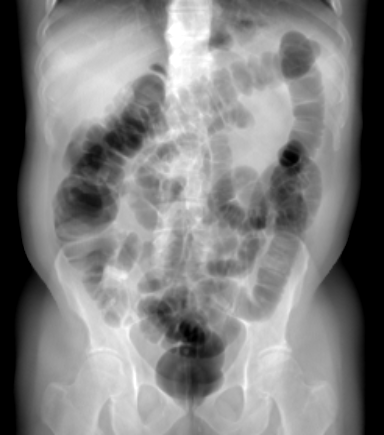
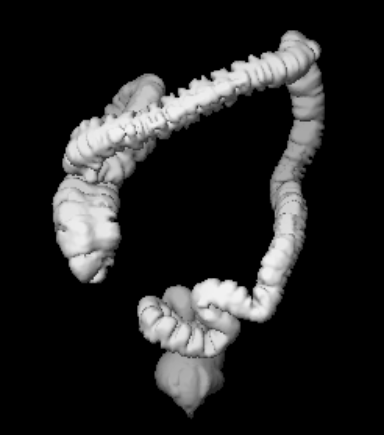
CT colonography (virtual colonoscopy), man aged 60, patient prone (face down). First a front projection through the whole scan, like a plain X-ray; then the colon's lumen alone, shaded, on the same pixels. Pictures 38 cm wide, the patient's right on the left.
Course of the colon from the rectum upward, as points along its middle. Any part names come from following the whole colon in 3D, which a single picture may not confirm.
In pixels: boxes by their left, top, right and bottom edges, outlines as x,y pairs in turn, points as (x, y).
Rectum: (191, 409) -> (202, 376) -> (199, 351) -> (191, 332).
Upper rectum or lowest sigmoid colon: (191, 332) -> (172, 311) -> (186, 310).
Sigmoid colon: (186, 310) -> (199, 333) -> (169, 321) -> (147, 310) -> (163, 334) -> (198, 349) -> (228, 333) -> (205, 308) -> (224, 295) -> (257, 310).
Sigmoid-descending junction: (257, 310) -> (274, 276) -> (289, 241) -> (291, 225).
Descending colon: (291, 225) -> (290, 200) -> (285, 180) -> (305, 146) -> (313, 110) -> (303, 73) -> (299, 65).
Splenic flexure: (299, 65) -> (299, 50) -> (288, 67).
Transverse colon: (288, 67) -> (251, 76) -> (215, 93) -> (180, 113) -> (145, 127) -> (107, 137) -> (81, 157) -> (109, 163) -> (135, 137) -> (147, 108).
Right colic (hepatic) flexure: (147, 108) -> (149, 94) -> (127, 113).
Ascending colon: (127, 113) -> (108, 145) -> (96, 180) -> (86, 201).
Cecum-ascending junction: (86, 201) -> (92, 216).
Cecum: (92, 216) -> (102, 245) -> (94, 251).
Length along the centre, lowest rectum to cecum: 155 cm. It holds 1,390 mL of gas and 70 mL of fluid. The largest share of the fluid, 20 mL, is in the cecum. The lumen is widest in the rectum (4.3 cm). Above the top of the iliac crests, the splenic flexure rises 18 cm and the hepatic flexure 13 cm.